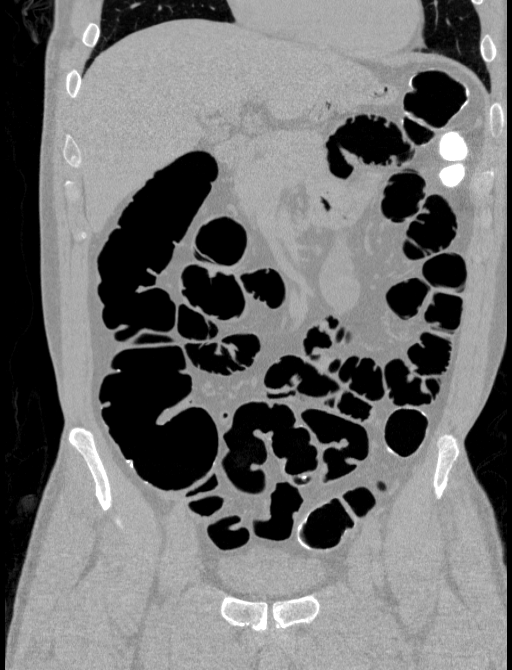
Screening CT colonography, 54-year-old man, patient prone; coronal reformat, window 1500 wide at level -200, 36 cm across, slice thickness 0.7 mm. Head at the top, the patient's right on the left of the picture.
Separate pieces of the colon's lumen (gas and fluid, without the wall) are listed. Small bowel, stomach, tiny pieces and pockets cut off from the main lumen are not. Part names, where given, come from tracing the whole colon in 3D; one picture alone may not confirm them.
Positions are pixels; a box gives two corners and an outline is an SVG path.
The open lumen of the colon shows in 11 places.
| Part | Side | Place | Width | Content |
| --- | --- | --- | --- | --- |
| transverse colon near the hepatic flexure | on the patient's right | outline M194 152L213 158L216 176L209 181L208 193L184 234L178 242L172 240L170 259L165 266L159 272L150 267L145 269L155 277L154 283L139 284L134 289L138 294L154 288L164 291L174 304L173 325L167 331L141 327L118 340L116 333L129 325L121 323L111 328L104 321L105 304L98 288L102 282L99 256L112 232L121 228L119 220L126 207L147 181L178 158Z | 4.2 cm | gas only |
| cecum near the ascending colon | on the patient's right | x1=100 y1=346 x2=217 y2=489 | 4.5 cm | gas, with bright residue at its wall |
| cecum-ascending junction | on the patient's right | x1=138 y1=335 x2=170 y2=342 | 0.5 cm | filled with gas |
| sigmoid colon | near the midline | outline M251 402L265 403L270 409L282 405L291 411L294 418L291 426L303 428L308 434V445L315 449L314 468L293 474L287 472L288 458L276 455L272 446L274 432L256 427L251 433L263 443L266 455L263 462H252L248 468L250 472L262 473L263 486L254 492L236 486L223 464L230 451L224 435L231 429L236 411Z | 2.2 cm | no fluid |
| sigmoid colon | on the patient's left | outline M333 499L338 501L350 518L351 527L346 525L340 532L337 543L332 546H303L298 540L299 526L304 529L308 517L316 509L331 504Z | 2.5 cm | gas, with bright residue at its wall |
| sigmoid colon | on the patient's left | outline M359 488L366 489L374 499V503L362 515H358L355 512L354 508L349 504V502L344 497L347 492Z | 1.6 cm | gas-filled, no fluid |
| junction of the sigmoid and descending colon | on the patient's left | x1=385 y1=409 x2=426 y2=456 | 2.7 cm | gas, with bright residue at its wall |
| left colic (splenic) flexure | on the patient's left | x1=404 y1=72 x2=465 y2=127 | 3.1 cm | gas-filled; some tagged residue lies along the wall |
| transverse colon near the left colic (splenic) flexure | on the patient's left | outline M405 119L422 126L427 131H430L432 133L431 136L427 140L422 141L420 144L415 143V141L410 137L404 127Z | 1.1 cm | gas only |
| descending colon near the left colic (splenic) flexure | on the patient's left | x1=440 y1=133 x2=466 y2=159 | 1.7 cm | fluid-filled, almost no gas, tagged (2930 HU) |
| descending colon | on the patient's left | x1=440 y1=165 x2=464 y2=185 | 1.3 cm | fluid-filled, almost no gas, tagged bright, near 2690 HU |